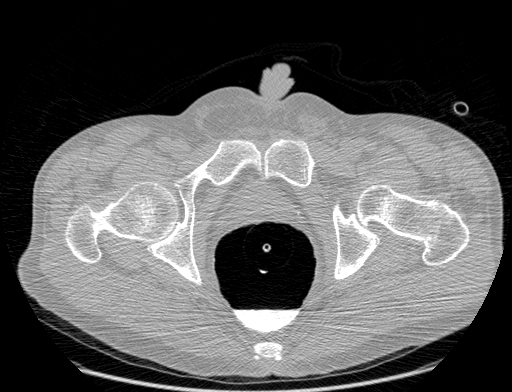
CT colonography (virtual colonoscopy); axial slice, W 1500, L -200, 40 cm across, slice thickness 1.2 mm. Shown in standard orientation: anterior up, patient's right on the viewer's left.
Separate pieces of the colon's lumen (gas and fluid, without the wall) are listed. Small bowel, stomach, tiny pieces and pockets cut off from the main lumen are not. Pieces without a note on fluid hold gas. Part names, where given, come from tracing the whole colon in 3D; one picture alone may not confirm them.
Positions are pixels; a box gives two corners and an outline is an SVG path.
Position: supine, as the fluid layers on the posterior side.
Level: about 17 cm below the top of the iliac crests. Colon lumen: one piece.
1. Rectum, across the midline: x1=215 y1=222 x2=315 y2=331; 7.2 cm wide; about 15% fluid, tagged (890 HU), up to 20 mm deep, fluid at x1=233 y1=307 x2=298 y2=331.
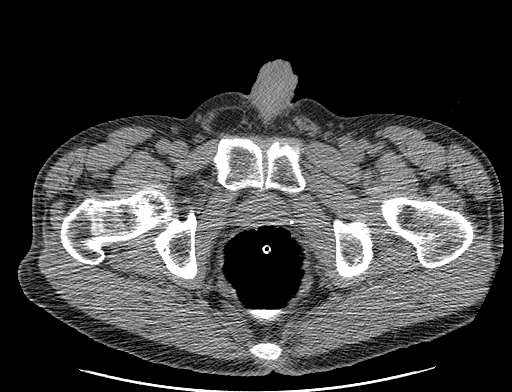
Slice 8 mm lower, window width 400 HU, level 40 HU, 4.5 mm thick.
Colon lumen: one piece.
1. Rectum, near the midline: x1=225 y1=228 x2=298 y2=315; 4.8 cm wide; fluid fills about 5%, tagged bright, near 630 HU, up to 7 mm deep, fluid at x1=253 y1=307 x2=277 y2=315.
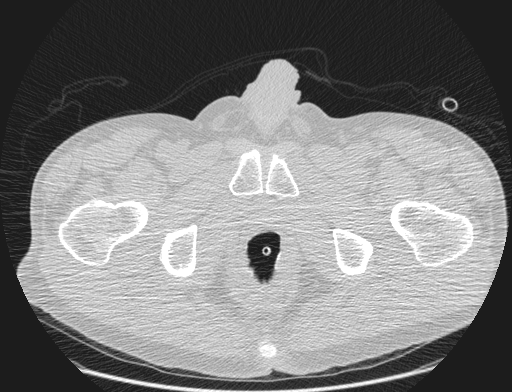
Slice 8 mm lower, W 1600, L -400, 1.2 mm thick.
Colon lumen: one piece.
1. Rectum, near the midline: outline M264 233L276 234L279 238L278 251L273 264L268 265L273 266L270 269L272 270L271 274L267 279L264 277L259 278L255 272L257 271L255 270L256 267L250 265L251 259L248 254V243L255 236Z; 2.2 cm wide; gas-filled; some tagged residue lies along the wall.